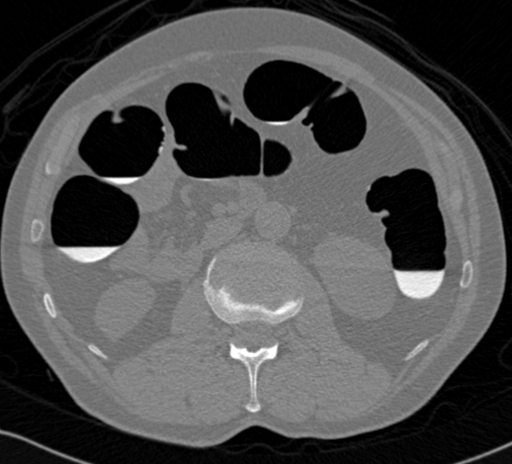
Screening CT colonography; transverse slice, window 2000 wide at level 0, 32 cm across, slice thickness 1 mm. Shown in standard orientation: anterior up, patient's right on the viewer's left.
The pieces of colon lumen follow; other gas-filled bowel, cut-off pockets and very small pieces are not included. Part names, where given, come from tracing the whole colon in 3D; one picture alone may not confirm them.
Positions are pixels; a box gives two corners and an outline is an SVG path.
Patient supine (face up): fluid settles along the back wall.
Level: about 7 cm above the iliac crests. Colon lumen: 6 pieces.
1. Colon, on the patient's right: x1=51 y1=176 x2=138 y2=262; 4.8 cm wide; 15% of it is fluid, contrast-tagged, about 820 HU, up to 11 mm deep, fluid at x1=58 y1=245 x2=117 y2=262.
2. Colon, on the patient's right: x1=79 y1=106 x2=163 y2=183; 3.7 cm wide; 5% of it is fluid, tagged bright, near 950 HU, up to 5 mm deep, fluid at x1=106 y1=176 x2=141 y2=183.
3. Colon, on the patient's right: x1=166 y1=83 x2=260 y2=180; 3.5 cm wide; filled with gas.
4. Colon, on the patient's left: outline M273 61L301 64L339 82L330 99L351 91L365 120L358 143L337 152L323 149L314 136V123L302 122L313 101L285 124H269L255 116L245 102V85L256 69Z; 3.7 cm wide; a little fluid, contrast-tagged, about 610 HU, up to 4 mm deep, fluid at x1=268 y1=120 x2=288 y2=125.
5. Colon, near the midline: x1=264 y1=141 x2=290 y2=175; 1.6 cm wide; filled with gas.
6. Colon, on the patient's left: x1=366 y1=169 x2=445 y2=298; 3.6 cm wide; fluid fills about 15%, tagged bright, near 820 HU, up to 19 mm deep, fluid at x1=394 y1=268 x2=443 y2=298.
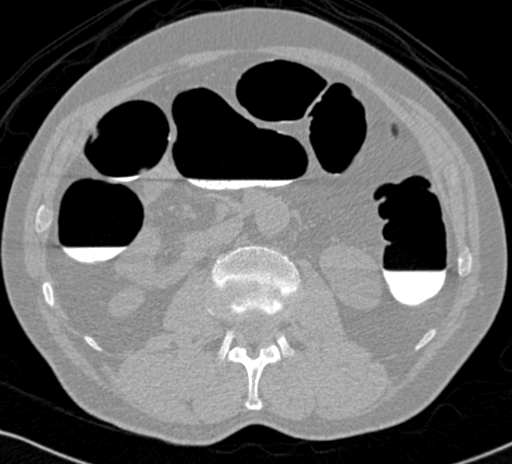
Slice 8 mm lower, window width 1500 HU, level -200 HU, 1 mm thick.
Colon lumen: 6 pieces.
1. Colon, on the patient's right: x1=59 y1=179 x2=142 y2=262; 4.8 cm wide; about 15% fluid, contrast-tagged, about 810 HU, up to 11 mm deep, fluid at x1=64 y1=245 x2=125 y2=262.
2. Colon, on the patient's right: x1=85 y1=101 x2=168 y2=181; 4.1 cm wide; under 5% fluid, contrast-tagged, about 670 HU, up to 6 mm deep, fluid at x1=115 y1=173 x2=138 y2=181.
3. Colon, near the midline: x1=172 y1=88 x2=307 y2=189; 5.0 cm wide; 10% of it is fluid, tagged bright, near 710 HU, up to 8 mm deep, fluid at x1=187 y1=177 x2=293 y2=189.
4. Colon, near the midline: x1=236 y1=60 x2=326 y2=120; 3.7 cm wide; gas only.
5. Colon, on the patient's left: x1=309 y1=83 x2=365 y2=172; 3.4 cm wide; filled with gas.
6. Colon, on the patient's left: x1=374 y1=176 x2=445 y2=304; 3.8 cm wide; 25% of it is fluid, contrast-tagged, about 810 HU, up to 23 mm deep, fluid at x1=384 y1=268 x2=444 y2=304.
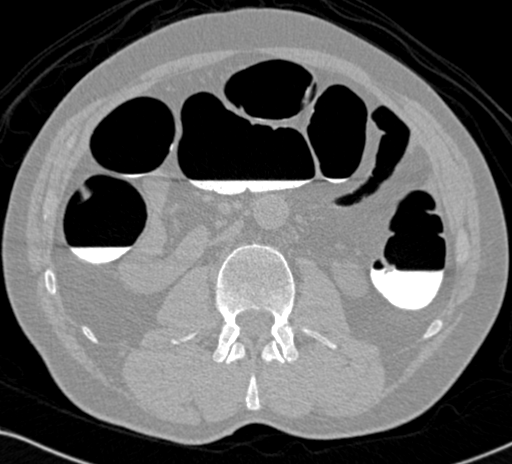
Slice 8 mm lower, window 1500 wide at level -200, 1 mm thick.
Colon lumen: 6 pieces.
1. Colon, on the patient's right: x1=64 y1=175 x2=146 y2=263; 4.0 cm wide; about 15% fluid, contrast-tagged, about 810 HU, up to 11 mm deep, fluid at x1=71 y1=246 x2=129 y2=263.
2. Colon, on the patient's right: x1=90 y1=97 x2=174 y2=177; 4.4 cm wide; a little fluid, tagged (380 HU), up to 3 mm deep, fluid at x1=124 y1=173 x2=144 y2=177.
3. Colon, across the midline: x1=178 y1=92 x2=314 y2=193; 4.9 cm wide; about 15% fluid, tagged bright, near 730 HU, up to 10 mm deep, fluid at x1=189 y1=178 x2=308 y2=193.
4. Colon, near the midline: x1=225 y1=60 x2=311 y2=118; 3.6 cm wide; gas only.
5. Colon, on the patient's left: x1=307 y1=85 x2=366 y2=182; 3.5 cm wide; under 5% fluid, tagged bright, near 510 HU, up to 4 mm deep, fluid at x1=327 y1=177 x2=346 y2=182.
6. Colon, on the patient's left: x1=372 y1=191 x2=444 y2=309; 3.2 cm wide; fluid fills about 40%, tagged (790 HU), up to 27 mm deep, fluid at x1=372 y1=267 x2=442 y2=309.